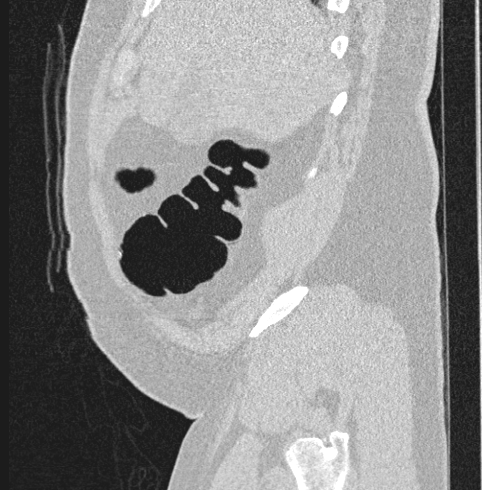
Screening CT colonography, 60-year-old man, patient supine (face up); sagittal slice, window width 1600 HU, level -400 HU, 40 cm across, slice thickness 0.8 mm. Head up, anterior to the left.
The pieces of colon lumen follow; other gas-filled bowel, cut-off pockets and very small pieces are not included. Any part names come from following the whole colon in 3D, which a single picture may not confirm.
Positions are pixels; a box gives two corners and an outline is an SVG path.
The plane lies 13 cm right of the midline. 2 separate pieces of colon lumen.
Transverse colon at x1=117 y1=169 x2=153 y2=192: 1.6 cm wide, no fluid. Ascending colon near the cecum at outline M226 140L244 150L263 152L268 159L261 168L243 160L241 165L253 175L254 185L234 184L237 205L228 198L220 205L241 224L236 238L213 236L226 247L224 264L189 291L173 292L164 286L161 295L145 291L128 278L121 266V245L126 232L147 215L155 216L166 228L168 224L158 210L174 195L197 210L199 205L183 193L197 175L218 192L219 187L204 172L210 166L225 175L231 174L230 165L222 167L209 158L211 147Z: 5.4 cm wide, no fluid.